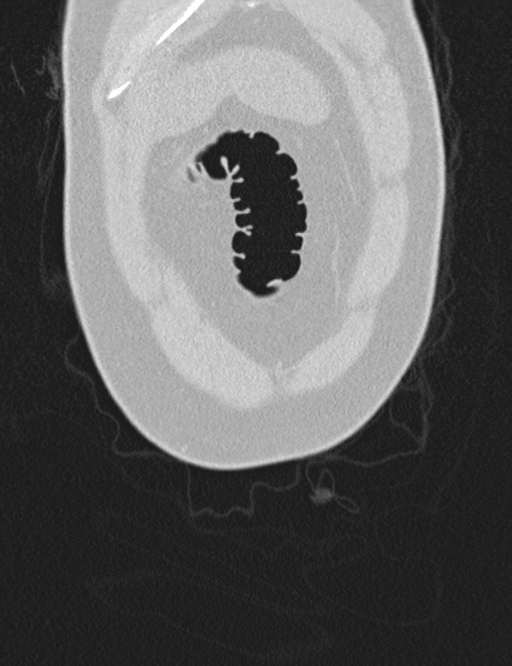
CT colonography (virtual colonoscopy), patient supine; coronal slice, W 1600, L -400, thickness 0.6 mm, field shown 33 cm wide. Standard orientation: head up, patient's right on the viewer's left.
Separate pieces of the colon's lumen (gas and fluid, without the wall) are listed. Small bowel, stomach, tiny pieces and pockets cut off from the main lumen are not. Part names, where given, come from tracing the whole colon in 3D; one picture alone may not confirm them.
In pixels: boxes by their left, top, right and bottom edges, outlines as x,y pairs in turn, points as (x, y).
Colon lumen: one piece.
Transverse colon running into the right colic (hepatic) flexure, near the midline, at outline (239,131,250,139,266,134,277,143,275,154,289,156,296,168,289,178,301,194,296,203,305,209,305,228,294,233,300,247,289,252,298,255,298,268,289,278,270,279,265,286,274,291,265,294,244,286,235,263,246,254,233,248,234,235,250,237,253,228,236,222,238,214,251,212,237,209,241,198,231,196,232,184,244,181,233,178,240,165,230,171,220,155,225,176,216,178,198,160,221,136): 3.2 cm wide, gas only.